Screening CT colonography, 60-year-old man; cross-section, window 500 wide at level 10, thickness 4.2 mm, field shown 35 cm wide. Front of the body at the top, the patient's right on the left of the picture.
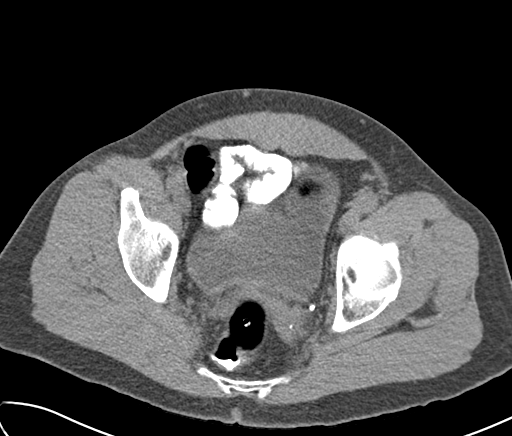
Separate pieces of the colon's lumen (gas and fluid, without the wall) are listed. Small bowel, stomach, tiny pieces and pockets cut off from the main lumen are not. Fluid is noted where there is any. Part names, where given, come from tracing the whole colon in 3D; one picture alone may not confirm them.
In pixels: boxes by their left, top, right and bottom edges, outlines as x,y pairs in turn, points as (x, y).
Position: supine, as the fluid layers on the back side.
Height: about 12 cm below the top of the iliac crests. Colon lumen: 2 pieces.
Rectum at outline (225,339,227,341,233,342,233,355,234,360,237,363,231,368,225,367,214,359,214,357,217,356): 1.1 cm wide, fluid fills about 40%, tagged bright, near 970 HU, up to 9 mm deep, fluid at (l=214, t=356, r=237, b=368). Rectum, near the midline, at (l=232, t=308, r=260, b=345): 1.9 cm wide.